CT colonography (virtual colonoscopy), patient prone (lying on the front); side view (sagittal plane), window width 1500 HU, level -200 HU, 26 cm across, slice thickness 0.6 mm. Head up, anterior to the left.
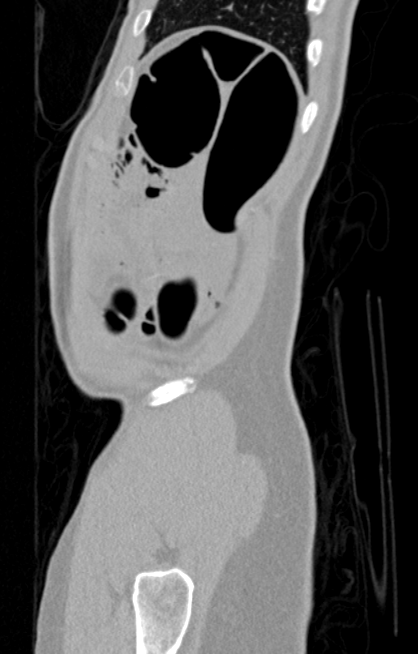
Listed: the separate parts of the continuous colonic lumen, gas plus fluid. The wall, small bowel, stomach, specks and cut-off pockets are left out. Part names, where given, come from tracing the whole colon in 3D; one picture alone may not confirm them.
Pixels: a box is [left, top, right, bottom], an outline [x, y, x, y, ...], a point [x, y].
The plane lies 11 cm left of the midline. Colon lumen: 5 pieces.
1. Loop of colon: [106, 311, 124, 331]; 0.7 cm wide; gas-filled, no fluid.
2. Loop of colon: [114, 291, 134, 318]; 1.2 cm wide; no fluid.
3. Loop of colon: outline [204, 31, 244, 40, 262, 51, 234, 79, 224, 80, 218, 75, 210, 52, 200, 47, 218, 91, 213, 130, 204, 147, 189, 153, 189, 160, 166, 166, 153, 160, 138, 136, 138, 125, 131, 116, 133, 99, 143, 74, 151, 82, 157, 81, 151, 72, 155, 61]; 4.8 cm wide; no fluid.
4. Loop of colon: [158, 282, 194, 336]; 2.2 cm wide; gas-filled, no fluid.
5. Loop of colon: outline [271, 52, 284, 64, 295, 91, 292, 130, 275, 169, 236, 210, 233, 229, 221, 231, 210, 224, 204, 212, 210, 154, 233, 90]; 4.2 cm wide; gas-filled, no fluid.